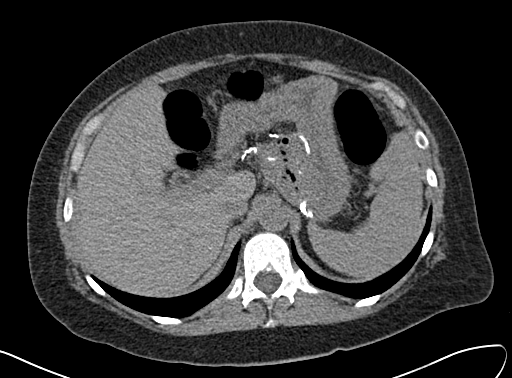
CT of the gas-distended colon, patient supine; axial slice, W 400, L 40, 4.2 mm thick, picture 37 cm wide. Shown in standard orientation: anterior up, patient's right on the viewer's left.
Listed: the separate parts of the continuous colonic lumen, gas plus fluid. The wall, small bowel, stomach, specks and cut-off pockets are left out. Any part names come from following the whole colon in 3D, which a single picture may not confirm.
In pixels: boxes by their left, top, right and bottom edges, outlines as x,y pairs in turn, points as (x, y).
Level: about 14 cm above the top of the iliac crests. 3 separate pieces of colon lumen.
1. Hepatic flexure, on the patient's right: (l=166, t=92, r=208, b=148); 2.1 cm wide; no fluid.
2. Transverse colon, near the midline: (l=232, t=74, r=260, b=95); 1.4 cm wide; filled with gas.
3. Left colic (splenic) flexure, on the patient's left: (l=336, t=92, r=384, b=162); 2.8 cm wide; gas-filled, no fluid.
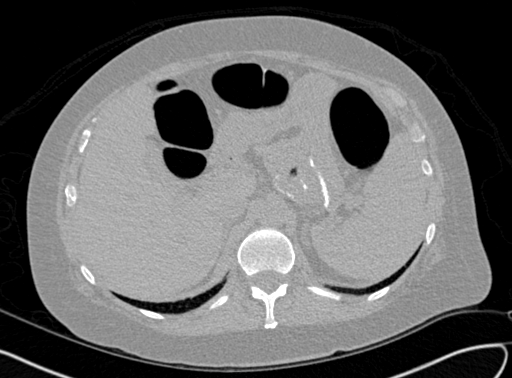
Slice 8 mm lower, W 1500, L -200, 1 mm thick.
The open lumen of the colon shows in 5 places.
1. Hepatic flexure, on the patient's right: (l=154, t=90, r=212, b=148); 3.6 cm wide; no fluid.
2. Hepatic flexure, on the patient's right: (l=157, t=80, r=175, b=89); 0.6 cm wide; gas-filled, no fluid.
3. Ascending colon near the hepatic flexure, on the patient's right: (l=163, t=148, r=205, b=177); 1.9 cm wide; filled with gas.
4. Transverse colon, near the midline: (l=212, t=64, r=287, b=108); 3.0 cm wide; gas-filled, no fluid.
5. Left colic (splenic) flexure, on the patient's left: (l=330, t=88, r=388, b=168); 3.8 cm wide; no fluid.
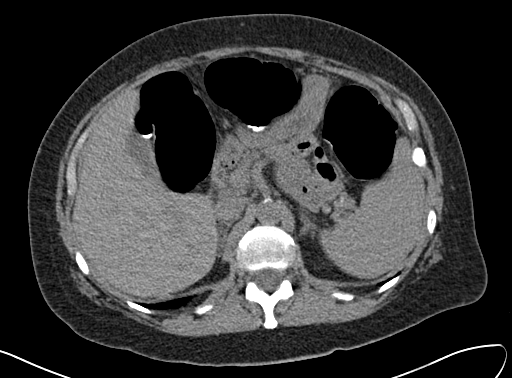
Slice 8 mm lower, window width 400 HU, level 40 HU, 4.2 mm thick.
The open lumen of the colon shows in 3 places.
1. Hepatic flexure running into the ascending colon, on the patient's right: (l=139, t=73, r=214, b=188); 4.2 cm wide; almost all gas.
2. Transverse colon, near the midline: (l=205, t=59, r=294, b=129); 3.8 cm wide; a little fluid, contrast-tagged, about 480 HU, up to 4 mm deep, fluid at (l=250, t=125, r=261, b=129).
3. Left colic (splenic) flexure, on the patient's left: (l=325, t=87, r=395, b=177); 4.4 cm wide; gas only.